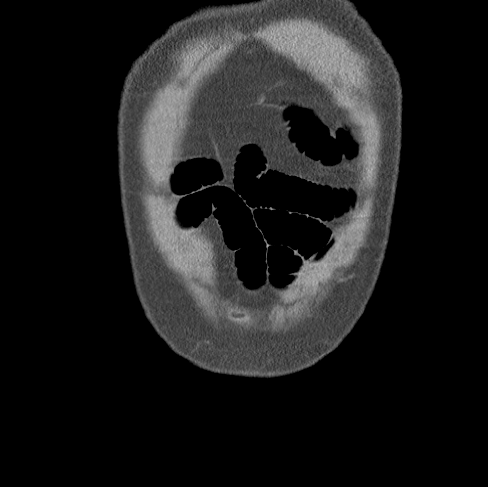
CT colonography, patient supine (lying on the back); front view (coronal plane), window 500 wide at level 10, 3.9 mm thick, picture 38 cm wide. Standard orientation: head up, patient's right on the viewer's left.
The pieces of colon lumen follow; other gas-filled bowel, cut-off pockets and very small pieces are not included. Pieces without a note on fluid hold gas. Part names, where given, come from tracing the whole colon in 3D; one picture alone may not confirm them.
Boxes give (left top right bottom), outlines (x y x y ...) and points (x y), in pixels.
Colon lumen: one piece.
| Part | Side | Place | Width |
| --- | --- | --- | --- |
| transverse colon | on the patient's left | outline (298 114 305 115 324 128 331 139 336 141 340 136 342 137 344 143 351 146 351 152 347 153 347 150 343 148 339 152 338 158 334 161 324 161 321 157 316 158 310 155 305 147 301 148 298 140 294 139 292 135 295 125 293 121) | 2.1 cm |